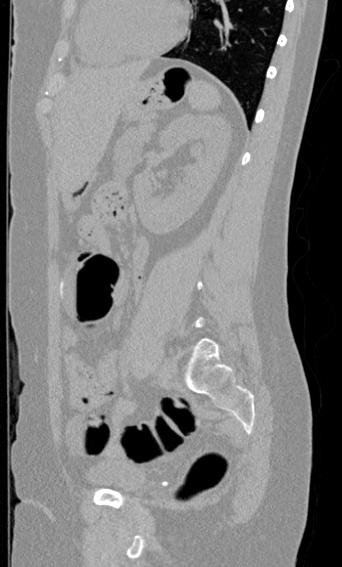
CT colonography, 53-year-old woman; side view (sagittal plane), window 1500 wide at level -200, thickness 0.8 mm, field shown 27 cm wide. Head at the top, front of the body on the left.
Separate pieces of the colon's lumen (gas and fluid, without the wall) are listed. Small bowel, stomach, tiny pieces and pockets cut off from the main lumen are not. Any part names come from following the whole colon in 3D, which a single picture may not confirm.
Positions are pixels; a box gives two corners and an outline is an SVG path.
Position: prone (lying on the front), as the fluid layers on the front side.
The plane lies 4 cm left of the midline. The open lumen of the colon shows in 6 places.
1. Transverse colon: x1=61 y1=255 x2=118 y2=320; 3.7 cm wide; 25% of it is fluid, untagged (20 HU), up to 15 mm deep, fluid at x1=61 y1=265 x2=79 y2=317.
2. Sigmoid colon: x1=65 y1=416 x2=108 y2=454; 2.1 cm wide; fluid fills about 55%, untagged (20 HU), up to 19 mm deep, fluid at x1=65 y1=416 x2=88 y2=453.
3. Sigmoid colon: x1=122 y1=425 x2=161 y2=462; 2.3 cm wide; filled with gas.
4. Sigmoid colon: outline M158 417L161 418L166 425L182 440L171 450L166 449L157 431L156 422Z; 1.3 cm wide; filled with gas.
5. Sigmoid colon: outline M164 398L170 399L172 401V405L175 408H185L190 412V415L193 417L194 429L192 431H188L184 434L178 425L166 414L163 410L162 405V401Z; 1.4 cm wide; filled with gas.
6. Rectum: outline M212 453L220 456L224 460L226 467L223 475L212 486L190 494L186 498L185 496L183 498L179 496L177 494L185 484L193 465L201 457Z; 2.3 cm wide; gas-filled, no fluid.